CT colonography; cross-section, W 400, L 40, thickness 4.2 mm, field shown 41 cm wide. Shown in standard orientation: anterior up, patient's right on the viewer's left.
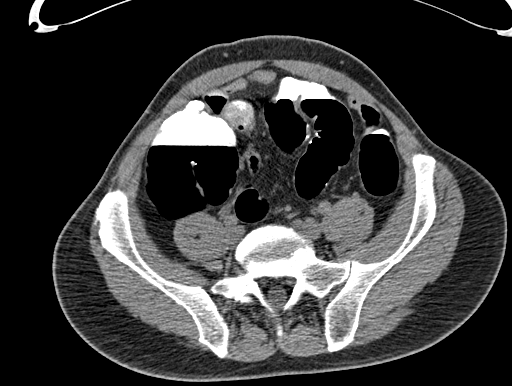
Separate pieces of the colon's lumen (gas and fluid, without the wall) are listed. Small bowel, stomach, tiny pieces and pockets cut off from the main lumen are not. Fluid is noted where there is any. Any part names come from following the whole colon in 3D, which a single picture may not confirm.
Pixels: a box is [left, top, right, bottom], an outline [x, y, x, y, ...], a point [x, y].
Patient prone (face down): fluid settles along the front wall.
Level: about 5 cm below the iliac crests. 4 separate pieces of colon lumen.
1. Cecum near the ascending colon, on the patient's right: [148, 102, 236, 216]; 4.0 cm wide; fluid fills about 35%, contrast-tagged, about 680 HU, up to 38 mm deep, fluid at [150, 102, 235, 148].
2. Sigmoid colon, near the midline: outline [286, 77, 293, 78, 293, 100, 290, 101, 292, 113, 304, 125, 302, 139, 297, 144, 289, 147, 285, 147, 278, 142, 266, 118, 266, 106, 267, 104, 273, 106, 278, 104, 276, 97, 282, 80]; 2.5 cm wide; fluid fills about 20%, tagged bright, near 570 HU, up to 20 mm deep, fluid at [276, 77, 293, 101].
3. Sigmoid colon, on the patient's left: outline [302, 81, 324, 86, 334, 101, 345, 109, 352, 137, 346, 161, 338, 163, 323, 185, 308, 196, 299, 193, 296, 172, 313, 140, 322, 138, 319, 133, 323, 129, 315, 127, 319, 114, 310, 115, 302, 104]; 2.6 cm wide; 10% of it is fluid, tagged (550 HU), up to 18 mm deep, fluid at [301, 81, 334, 102].
4. Sigmoid colon near the descending colon, on the patient's left: [360, 130, 396, 194]; 2.9 cm wide; a little fluid, tagged (540 HU), up to 5 mm deep, fluid at [373, 130, 386, 135].
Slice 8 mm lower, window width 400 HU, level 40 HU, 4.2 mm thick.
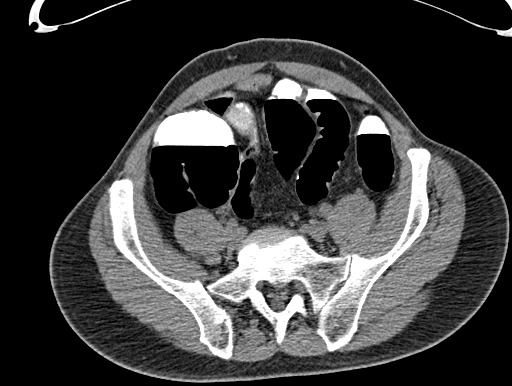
4 separate pieces of colon lumen.
1. Cecum near the ascending colon, on the patient's right: [152, 110, 237, 211]; 4.5 cm wide; 35% of it is fluid, contrast-tagged, about 640 HU, up to 31 mm deep, fluid at [154, 110, 234, 148].
2. Sigmoid colon, near the midline: [266, 79, 313, 169]; 3.5 cm wide; 20% of it is fluid, tagged (560 HU), up to 19 mm deep, fluid at [269, 79, 299, 102].
3. Sigmoid colon, on the patient's left: outline [307, 88, 325, 90, 333, 95, 348, 121, 341, 156, 335, 160, 336, 167, 332, 170, 330, 179, 326, 178, 323, 182, 323, 195, 312, 203, 301, 199, 297, 185, 300, 172, 314, 153, 318, 142, 325, 136, 321, 132, 325, 126, 318, 121, 322, 111, 313, 110, 306, 100]; 2.1 cm wide; 10% of it is fluid, tagged (560 HU), up to 11 mm deep, fluid at [306, 88, 336, 101].
4. Sigmoid colon, on the patient's left: [358, 116, 392, 188]; 2.5 cm wide; 25% of it is fluid, contrast-tagged, about 550 HU, up to 16 mm deep, fluid at [359, 116, 388, 135].
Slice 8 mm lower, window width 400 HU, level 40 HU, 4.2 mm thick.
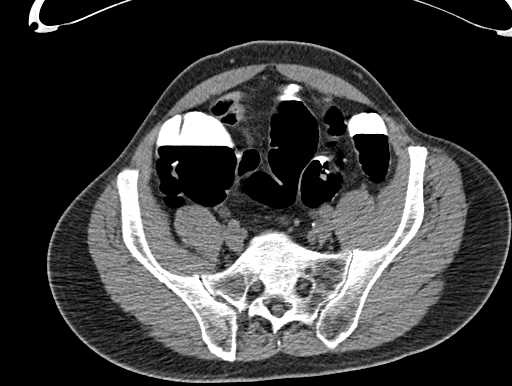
The open lumen of the colon shows in 5 places.
1. Cecum, on the patient's right: [158, 112, 235, 204]; 4.5 cm wide; 40% of it is fluid, tagged bright, near 450 HU, up to 30 mm deep, fluid at [158, 112, 233, 149].
2. Sigmoid colon, near the midline: outline [293, 84, 300, 103, 316, 122, 317, 138, 311, 156, 297, 175, 292, 201, 277, 206, 257, 196, 251, 190, 251, 182, 256, 175, 264, 175, 279, 187, 284, 185, 273, 171, 269, 153, 280, 148, 278, 144, 271, 144, 272, 133, 275, 122, 289, 111, 283, 94]; 3.3 cm wide; 5% of it is fluid, tagged (460 HU), up to 15 mm deep, fluid at [283, 84, 301, 102].
3. Sigmoid colon, on the patient's left: outline [316, 160, 320, 164, 316, 173, 317, 178, 325, 183, 327, 183, 330, 178, 333, 178, 337, 181, 337, 186, 329, 198, 320, 201, 314, 206, 310, 206, 303, 201, 302, 183, 307, 169]; 1.9 cm wide; gas, with bright residue at its wall.
4. Sigmoid colon, on the patient's left: [329, 113, 343, 132]; 0.8 cm wide.
5. Sigmoid colon, on the patient's left: [353, 113, 387, 174]; 2.7 cm wide; about 40% fluid, contrast-tagged, about 570 HU, up to 19 mm deep, fluid at [353, 113, 386, 136].